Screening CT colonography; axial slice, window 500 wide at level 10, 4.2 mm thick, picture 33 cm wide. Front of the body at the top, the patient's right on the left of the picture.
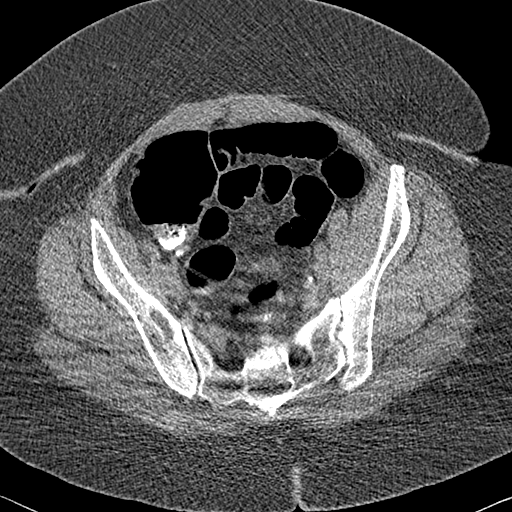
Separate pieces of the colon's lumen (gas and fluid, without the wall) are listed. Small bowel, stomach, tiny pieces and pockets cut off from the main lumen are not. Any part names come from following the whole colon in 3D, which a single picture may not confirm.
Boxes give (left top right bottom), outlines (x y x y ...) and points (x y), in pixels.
Patient supine (lying on the back): fluid settles along the back wall.
Level: about 6 cm below the iliac crests. Colon lumen: 3 pieces.
Colon, on the patient's right, at (133 132 215 247): 4.4 cm wide, 15% of it is fluid, tagged bright, near 250 HU, up to 18 mm deep, fluid at (148 220 193 247). Colon, on the patient's right, at (191 248 234 276): 1.6 cm wide, gas only. Colon, on the patient's right, at (202 209 225 235): 1.4 cm wide, almost all gas.
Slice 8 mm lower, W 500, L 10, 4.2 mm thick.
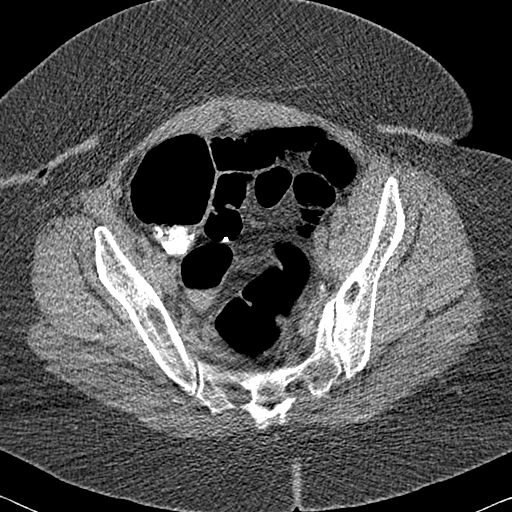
Colon lumen: 4 pieces.
Colon, on the patient's right, at (131 135 212 252): 4.7 cm wide, about 15% fluid, tagged bright, near 460 HU, up to 20 mm deep, fluid at (148 221 200 252). Colon, on the patient's right, at (182 246 230 286): 2.3 cm wide, filled with gas. Colon, on the patient's right, at (207 216 229 233): 0.9 cm wide, a trace of fluid. Colon, near the midline, at outline (290 249 304 258 306 270 300 286 268 319 272 330 268 343 255 351 241 350 217 328 218 318 236 299 253 309 254 303 243 291 274 268 283 272 285 266 281 256): 2.6 cm wide, gas-filled, no fluid.
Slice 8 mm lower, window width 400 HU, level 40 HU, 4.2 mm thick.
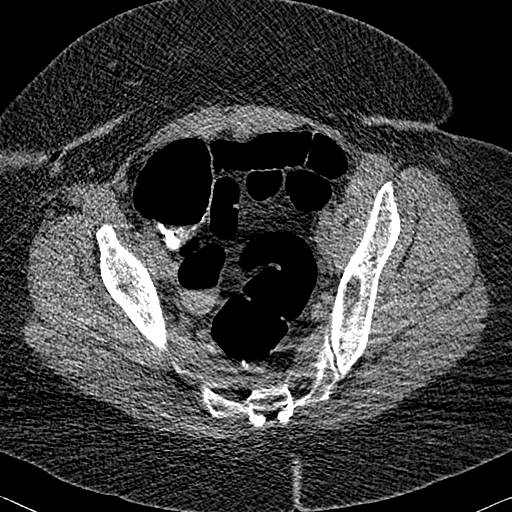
Colon lumen: 4 pieces.
Colon, on the patient's right, at (135 140 210 245): 4.3 cm wide, 10% of it is fluid, tagged bright, near 260 HU, up to 17 mm deep, fluid at (157 220 198 245). Colon, on the patient's right, at (179 247 221 285): 1.9 cm wide, gas only. Colon, on the patient's right, at outline (220 194 225 194 232 197 231 202 229 204 230 209 214 216 214 218 221 223 230 223 230 226 228 228 223 229 221 229 219 225 213 225 217 222 214 221 213 217 213 202 215 196): 1.1 cm wide, a trace of fluid. Colon, near the midline, at outline (278 234 293 236 307 247 314 264 313 283 295 317 276 314 286 330 270 343 273 346 269 345 266 352 231 353 214 337 214 320 233 297 251 302 253 298 244 288 262 272 282 271 279 261 251 262 253 259 246 257 253 243): 3.1 cm wide, filled with gas.